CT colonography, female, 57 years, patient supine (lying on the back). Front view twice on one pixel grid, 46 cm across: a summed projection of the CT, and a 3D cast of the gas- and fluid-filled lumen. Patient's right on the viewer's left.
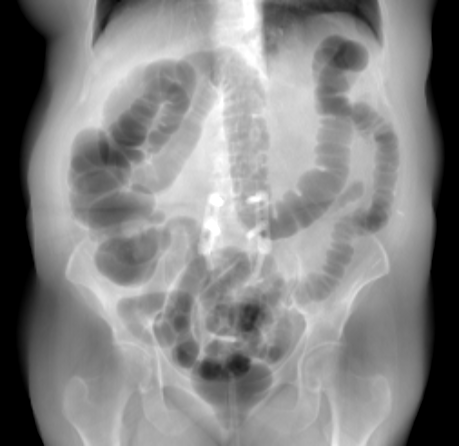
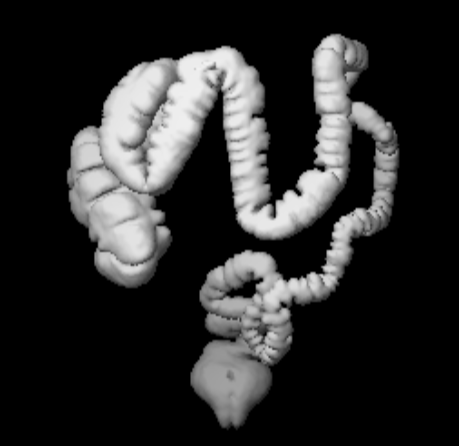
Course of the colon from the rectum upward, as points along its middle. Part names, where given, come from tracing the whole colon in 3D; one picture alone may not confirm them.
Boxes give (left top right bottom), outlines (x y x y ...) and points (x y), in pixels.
Rectum: (224 419) -> (216 383) -> (238 357) -> (247 339).
Upper rectum or lowest sigmoid colon: (247 339) -> (222 323) -> (246 318).
Sigmoid colon: (246 318) -> (257 312) -> (219 304) -> (218 282) -> (242 270) -> (270 281) -> (255 311) -> (254 341) -> (273 357) -> (280 339) -> (272 309) -> (300 290) -> (333 277) -> (339 261).
Sigmoid-descending junction: (339 261) -> (353 226) -> (376 220) -> (381 217).
Descending colon: (381 217) -> (383 192) -> (388 156) -> (385 137) -> (359 113) -> (328 104) -> (342 72) -> (354 59).
Left colic (splenic) flexure: (354 59) -> (346 52) -> (327 63) -> (329 83).
Transverse colon: (329 83) -> (340 121) -> (333 159) -> (316 190) -> (291 217) -> (258 222) -> (253 187) -> (244 149) -> (240 111) -> (235 73) -> (201 74) -> (185 111) -> (171 147) -> (160 182) -> (130 167) -> (123 129) -> (141 95) -> (168 78) -> (169 100) -> (141 127) -> (137 132).
Right colic (hepatic) flexure: (137 132) -> (117 149) -> (92 166) -> (94 167).
Ascending colon: (94 167) -> (107 195) -> (117 218).
Upper cecum or lowest ascending colon: (117 218) -> (129 254).
Cecum: (129 254) -> (114 261) -> (108 259).
Length along the centre, lowest rectum to cecum: 216 cm. It holds 2,120 mL of gas and 20 mL of fluid. The lumen is widest in the rectum (4.1 cm). Above the top of the iliac crests, the splenic flexure rises 17 cm and the hepatic flexure 6 cm.